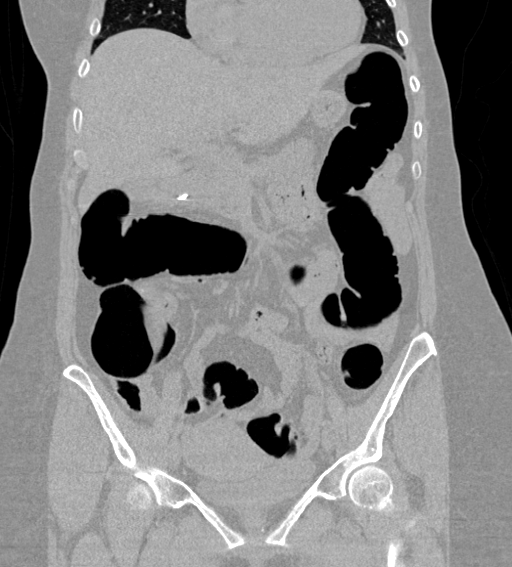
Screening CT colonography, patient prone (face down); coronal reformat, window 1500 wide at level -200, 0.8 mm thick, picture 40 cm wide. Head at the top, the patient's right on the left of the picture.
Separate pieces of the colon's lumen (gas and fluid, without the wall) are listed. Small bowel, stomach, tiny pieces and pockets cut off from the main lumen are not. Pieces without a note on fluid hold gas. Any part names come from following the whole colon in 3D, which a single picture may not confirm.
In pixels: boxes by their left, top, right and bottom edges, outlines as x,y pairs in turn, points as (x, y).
9 separate pieces of colon lumen.
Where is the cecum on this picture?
On the patient's right, (l=92, t=285, r=152, b=377), 4.4 cm wide, a trace of fluid; on the patient's right, outline (168,324,174,333,174,340,168,352,158,359,159,354,163,348,165,337,168,331), 0.7 cm wide.
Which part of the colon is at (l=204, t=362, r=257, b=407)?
Sigmoid colon, 2.2 cm wide.
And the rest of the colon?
Transverse colon running into the right colic (hepatic) flexure, on the patient's right, outline (108,190,121,191,128,201,127,213,119,217,121,236,133,220,138,222,149,215,167,214,218,226,238,233,243,239,245,251,239,266,233,271,199,274,176,274,166,267,134,279,125,276,104,286,96,284,96,277,89,278,80,265,81,222,92,204), 4.2 cm wide.
Sigmoid colon, near the midline, outline (274,413,279,416,278,421,273,425,274,433,277,437,280,437,282,430,286,426,288,428,288,444,290,446,293,445,290,447,293,449,290,447,280,456,269,453,261,447,249,435,247,429,251,421,268,418), 1.8 cm wide.
Transverse colon, on the patient's left, (l=292, t=267, r=303, b=279), 0.8 cm wide.
Splenic flexure running into the transverse colon, on the patient's left, outline (374,52,397,63,406,119,381,163,369,168,364,185,343,193,359,198,388,238,400,301,379,321,351,327,342,291,362,297,345,276,344,253,329,224,336,207,320,198,317,183,335,137,345,127,357,127,351,123,356,107,372,103,349,100,345,82), 3.9 cm wide.
Transverse colon, on the patient's left, (l=322, t=294, r=340, b=325), 1.3 cm wide.
Sigmoid-descending junction, on the patient's left, (l=342, t=344, r=382, b=388), 2.7 cm wide.